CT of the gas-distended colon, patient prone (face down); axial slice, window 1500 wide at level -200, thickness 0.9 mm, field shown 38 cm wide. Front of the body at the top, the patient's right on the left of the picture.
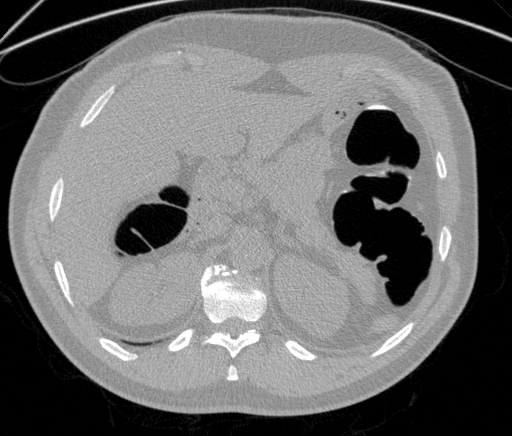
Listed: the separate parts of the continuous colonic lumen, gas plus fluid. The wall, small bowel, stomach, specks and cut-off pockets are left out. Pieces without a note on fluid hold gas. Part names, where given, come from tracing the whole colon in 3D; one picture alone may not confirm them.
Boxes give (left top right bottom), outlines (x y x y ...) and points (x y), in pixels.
Height: about 17 cm above the top of the iliac crests. Colon lumen: 4 pieces.
| Part | Side | Place | Width | Content |
| --- | --- | --- | --- | --- |
| hepatic flexure | on the patient's right | (116 204 185 254) | 2.9 cm | gas |
| hepatic flexure | on the patient's right | outline (170 187 173 187 174 189 178 188 184 193 187 197 187 203 185 206 170 202 166 198 161 198 160 194 163 193 165 189) | 1.1 cm | gas |
| descending colon running into the splenic flexure | on the patient's left | outline (389 173 405 177 404 191 390 203 372 195 373 208 400 208 409 213 420 223 420 235 431 245 426 276 403 304 392 301 386 287 390 279 380 273 377 265 388 256 381 253 370 259 360 252 360 240 352 245 343 243 334 220 340 197 357 190 351 182 355 178 388 178) | 3.4 cm | gas |
| splenic flexure running into the transverse colon | on the patient's left | (347 104 418 167) | 3.6 cm | fluid fills about 5%, tagged (500 HU), up to 6 mm deep, fluid at (366 104 389 111) |
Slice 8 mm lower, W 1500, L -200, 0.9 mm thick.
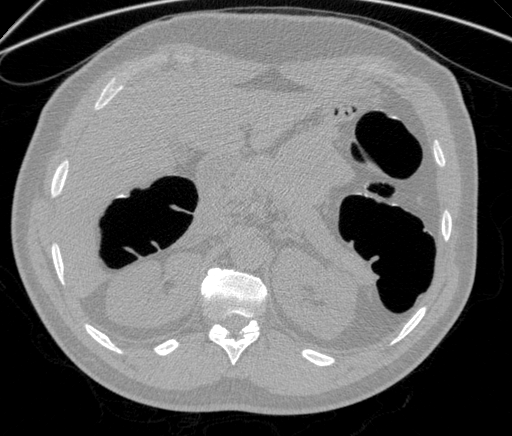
4 separate pieces of colon lumen.
| Part | Side | Place | Width |
| --- | --- | --- | --- |
| hepatic flexure | on the patient's right | outline (164 177 183 178 193 184 197 197 192 211 175 203 168 205 176 212 191 215 189 224 163 248 151 239 149 243 156 250 145 255 123 245 136 258 117 268 109 266 100 252 102 217 116 199 129 198 135 189 147 190) | 3.6 cm |
| descending colon near the splenic flexure | on the patient's left | outline (349 196 400 208 419 219 421 230 433 240 429 284 403 311 392 311 381 299 377 286 380 275 372 267 380 256 364 258 355 249 355 241 346 240 341 234 340 209) | 4.0 cm |
| transverse colon near the splenic flexure | on the patient's left | (356 112 421 178) | 3.3 cm |
| splenic flexure | on the patient's left | (369 184 393 196) | 0.9 cm |
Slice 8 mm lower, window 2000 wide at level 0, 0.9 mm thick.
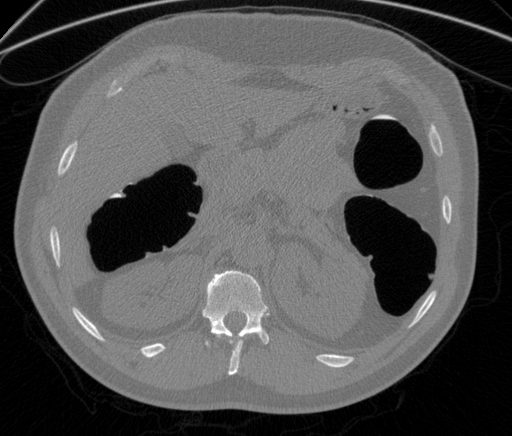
Colon lumen: 3 pieces.
| Part | Side | Place | Width | Content |
| --- | --- | --- | --- | --- |
| hepatic flexure | on the patient's right | outline (172 165 188 167 195 176 191 183 200 187 197 212 186 211 193 223 170 246 162 244 160 250 145 250 142 257 112 270 99 269 87 235 93 215 108 200 125 198 124 190 129 185 135 186) | 4.8 cm | gas-filled; some tagged residue lies along the wall |
| descending colon near the splenic flexure | on the patient's left | outline (361 196 380 199 415 221 435 247 434 269 426 275 428 286 399 315 381 306 371 265 374 257 359 250 347 229 346 204) | 4.5 cm | gas |
| transverse colon near the splenic flexure | on the patient's left | (354 120 421 188) | 4.5 cm | gas, with bright residue at its wall |